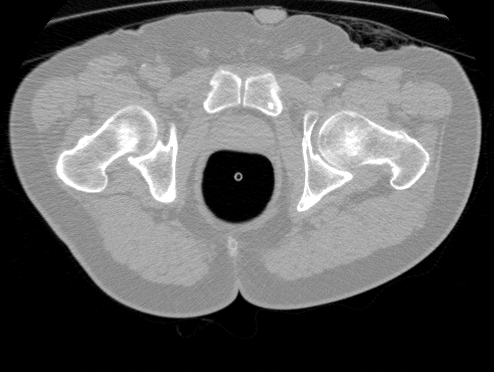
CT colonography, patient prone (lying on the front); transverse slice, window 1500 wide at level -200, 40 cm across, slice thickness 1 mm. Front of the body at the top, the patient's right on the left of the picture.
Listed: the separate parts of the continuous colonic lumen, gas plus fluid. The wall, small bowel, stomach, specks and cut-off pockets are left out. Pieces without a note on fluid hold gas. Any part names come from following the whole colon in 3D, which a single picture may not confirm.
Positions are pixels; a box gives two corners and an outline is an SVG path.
The slice lies about 17 cm below the iliac crests. The open lumen of the colon shows in one place.
1. Rectum: x1=202 y1=151 x2=273 y2=221; 5.4 cm wide.